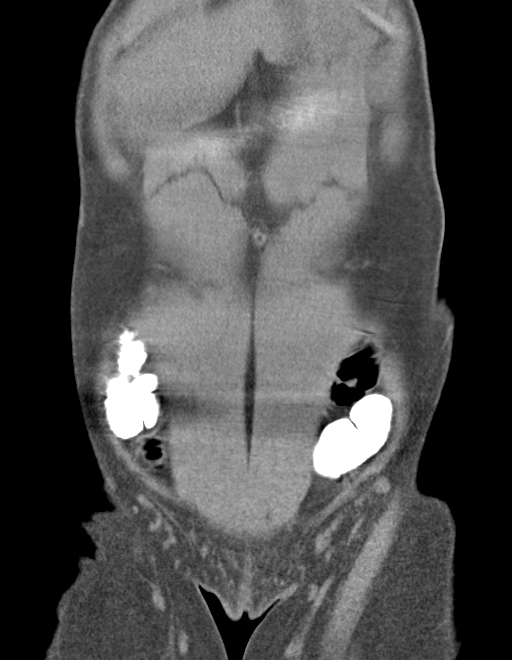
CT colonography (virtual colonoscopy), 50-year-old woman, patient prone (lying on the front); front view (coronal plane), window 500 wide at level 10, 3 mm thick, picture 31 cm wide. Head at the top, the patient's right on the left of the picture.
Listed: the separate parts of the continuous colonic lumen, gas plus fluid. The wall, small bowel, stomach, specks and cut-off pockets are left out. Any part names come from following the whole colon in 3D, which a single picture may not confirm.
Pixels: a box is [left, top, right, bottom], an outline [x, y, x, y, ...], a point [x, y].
Colon lumen: 3 pieces.
| Part | Side | Place | Width | Content |
| --- | --- | --- | --- | --- |
| cecum | on the patient's right | [108, 375, 156, 435] | 2.7 cm | filled with fluid, tagged (2670 HU) |
| cecum | on the patient's right | [120, 343, 144, 370] | 1.3 cm | fluid-filled, almost no gas, tagged bright, near 2140 HU |
| sigmoid colon | on the patient's left | outline [370, 395, 383, 397, 389, 403, 389, 422, 383, 441, 376, 450, 349, 469, 339, 473, 317, 470, 314, 451, 322, 432, 338, 420, 350, 419, 353, 407] | 2.8 cm | fluid-filled, almost no gas, contrast-tagged, about 2220 HU |